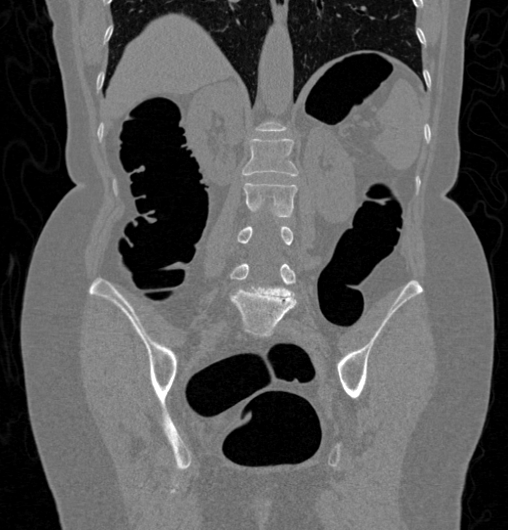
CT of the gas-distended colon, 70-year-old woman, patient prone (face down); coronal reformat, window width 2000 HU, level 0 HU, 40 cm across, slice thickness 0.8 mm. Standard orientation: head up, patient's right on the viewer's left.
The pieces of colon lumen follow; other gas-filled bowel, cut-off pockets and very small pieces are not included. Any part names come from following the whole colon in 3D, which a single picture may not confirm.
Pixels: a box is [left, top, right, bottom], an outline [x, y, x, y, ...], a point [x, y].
Colon lumen: 7 pieces.
1. Ascending colon near the hepatic flexure, on the patient's right: [119, 97, 207, 288]; 4.3 cm wide; filled with gas.
2. Ascending colon, on the patient's right: [146, 292, 170, 299]; 0.6 cm wide; gas-filled, no fluid.
3. Sigmoid colon, on the patient's right: [186, 354, 269, 415]; 3.6 cm wide; gas-filled, no fluid.
4. Rectum, near the midline: [223, 391, 320, 466]; 5.3 cm wide; gas-filled, no fluid.
5. Sigmoid colon, near the midline: [268, 344, 314, 382]; 2.6 cm wide; gas-filled, no fluid.
6. Descending colon near the sigmoid colon, on the patient's left: outline [392, 198, 401, 210, 401, 225, 395, 227, 399, 233, 396, 244, 358, 283, 344, 284, 361, 294, 360, 315, 348, 325, 332, 322, 320, 308, 320, 274, 332, 259, 342, 235, 353, 227, 363, 203, 384, 206]; 3.5 cm wide; filled with gas.
7. Descending colon, on the patient's left: [367, 184, 391, 197]; 1.1 cm wide; gas only.